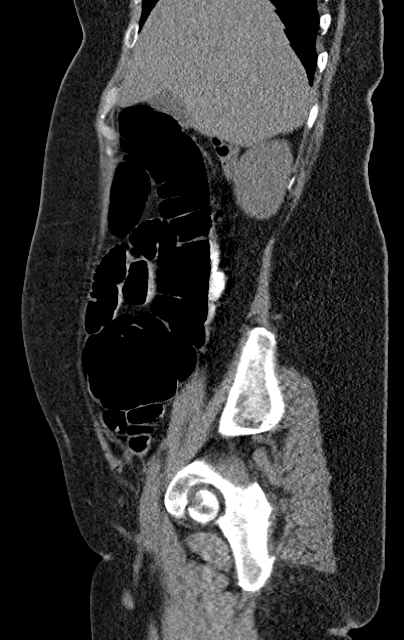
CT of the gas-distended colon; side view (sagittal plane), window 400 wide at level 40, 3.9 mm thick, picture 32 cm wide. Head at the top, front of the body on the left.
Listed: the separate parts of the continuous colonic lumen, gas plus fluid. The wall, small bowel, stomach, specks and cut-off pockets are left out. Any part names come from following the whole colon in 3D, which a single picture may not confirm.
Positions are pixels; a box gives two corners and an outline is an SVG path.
Patient supine: fluid settles along the back wall.
The plane lies 8 cm right of the midline. Colon lumen: 5 pieces.
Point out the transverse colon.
x1=110 y1=163 x2=148 y2=233, 2.6 cm wide, no fluid.
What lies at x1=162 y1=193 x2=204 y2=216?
Ascending colon, 1.2 cm wide, gas-filled, no fluid.
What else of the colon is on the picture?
Ascending colon near the cecum, outline M198 242L212 246L223 285L210 320L201 323L207 339L190 344L192 366L181 378L172 372L174 390L166 397L127 409L104 405L93 390L89 338L122 316L130 322L117 333L119 339L130 328L146 332L136 322L145 313L173 334L172 323L154 312L153 303L159 296L186 298L160 290L159 271L172 269L160 258L176 248L200 253L188 246Z, 5.1 cm wide, fluid fills about 5%, tagged bright, near 250 HU, fluid at x1=203 y1=245 x2=223 y2=323 and x1=203 y1=327 x2=208 y2=340.
Hepatic flexure running into the ascending colon, outline M136 106H146L152 114L169 117L195 146L205 183L202 188L176 195L160 194V186L170 179L158 181L148 168L133 158L131 154L135 150L130 149L128 142L130 132L122 127L121 114Z, 3.9 cm wide, no fluid.
Ascending colon, outline M200 211H205L207 213L210 225L207 227L206 230L198 233L197 235L189 239H185L187 234L181 232L180 228L173 222V220L188 217Z, 1.6 cm wide, gas only.